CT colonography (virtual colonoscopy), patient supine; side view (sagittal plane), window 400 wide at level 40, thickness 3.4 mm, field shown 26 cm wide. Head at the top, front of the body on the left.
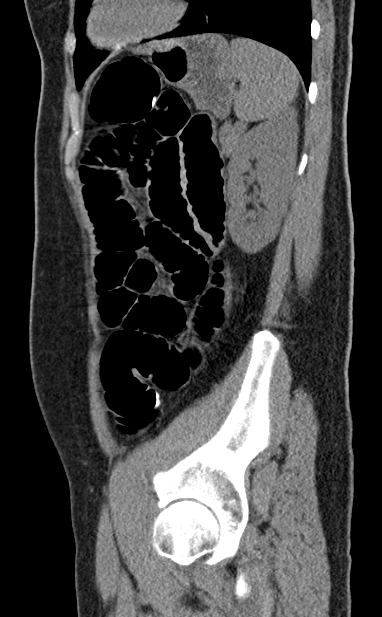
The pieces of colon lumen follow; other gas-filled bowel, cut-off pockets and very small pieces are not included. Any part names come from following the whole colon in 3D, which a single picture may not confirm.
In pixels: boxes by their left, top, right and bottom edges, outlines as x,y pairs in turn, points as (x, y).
The plane lies 6 cm left of the midline. Colon lumen: 2 pieces.
| Part | Place | Width | Content |
| --- | --- | --- | --- |
| left colic (splenic) flexure | (l=92, t=59, r=158, b=121) | 3.7 cm | gas only |
| sigmoid colon near the descending colon | outline (117,333,162,340,168,352,175,351,187,362,186,378,169,388,154,380,153,370,144,375,135,365,129,366,130,375,145,386,142,391,150,390,154,395,153,413,141,425,122,422,119,419,134,419,113,409,107,396,102,358,110,338) | 2.4 cm | gas-filled; some tagged residue lies along the wall |